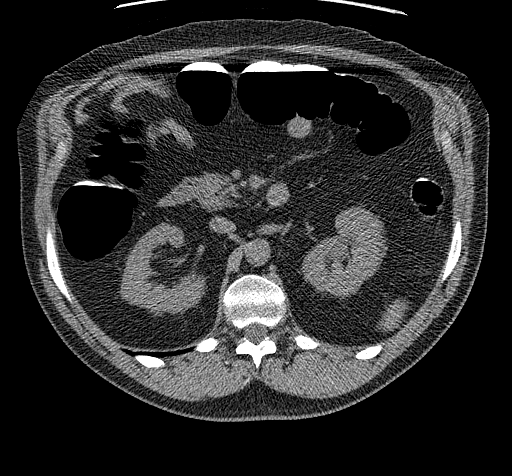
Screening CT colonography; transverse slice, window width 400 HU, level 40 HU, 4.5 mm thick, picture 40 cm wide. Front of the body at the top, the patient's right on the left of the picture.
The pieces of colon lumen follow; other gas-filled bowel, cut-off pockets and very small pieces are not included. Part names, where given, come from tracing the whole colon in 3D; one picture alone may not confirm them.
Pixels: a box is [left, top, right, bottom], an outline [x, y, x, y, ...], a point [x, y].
The fluid lies against the front wall of the bowel, so the patient is prone (lying on the front).
Height: about 13 cm above the top of the iliac crests. The open lumen of the colon shows in 5 places.
| Part | Side | Place | Width | Content |
| --- | --- | --- | --- | --- |
| ascending colon near the hepatic flexure | on the patient's right | [59, 181, 131, 257] | 4.8 cm | under 5% fluid, tagged (710 HU), up to 5 mm deep, fluid at [79, 181, 101, 186] |
| hepatic flexure | on the patient's right | outline [109, 143, 115, 147, 118, 147, 119, 145, 133, 145, 140, 153, 140, 156, 136, 159, 125, 158, 122, 160, 124, 163, 136, 167, 133, 169, 135, 171, 133, 172, 134, 173, 131, 174, 134, 179, 131, 183, 112, 170, 108, 169, 108, 171, 102, 171, 99, 169, 101, 169, 101, 167, 95, 166, 97, 165, 95, 164, 96, 162, 93, 161, 97, 159, 100, 160, 106, 156, 100, 150, 104, 146, 108, 147] | 1.4 cm | gas only |
| transverse colon | on the patient's right | [177, 62, 228, 124] | 3.6 cm | 15% of it is fluid, tagged (880 HU), up to 10 mm deep, fluid at [183, 62, 225, 74] |
| transverse colon | on the patient's left | outline [263, 61, 283, 66, 315, 66, 337, 77, 351, 77, 372, 85, 379, 97, 388, 97, 386, 113, 393, 105, 403, 110, 408, 124, 406, 134, 377, 152, 367, 152, 358, 140, 368, 130, 359, 127, 364, 121, 359, 119, 352, 126, 349, 119, 343, 123, 334, 120, 333, 100, 324, 116, 315, 114, 309, 118, 294, 110, 291, 117, 279, 123, 255, 118, 242, 104, 239, 82, 246, 68] | 4.6 cm | 10% of it is fluid, tagged bright, near 820 HU, up to 10 mm deep, fluid at [244, 61, 325, 73] |
| descending colon | on the patient's left | [413, 182, 440, 203] | 1.5 cm | gas-filled; some tagged residue lies along the wall |